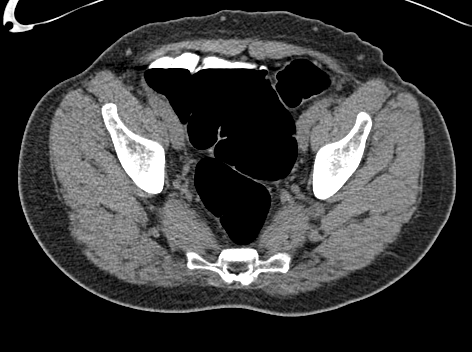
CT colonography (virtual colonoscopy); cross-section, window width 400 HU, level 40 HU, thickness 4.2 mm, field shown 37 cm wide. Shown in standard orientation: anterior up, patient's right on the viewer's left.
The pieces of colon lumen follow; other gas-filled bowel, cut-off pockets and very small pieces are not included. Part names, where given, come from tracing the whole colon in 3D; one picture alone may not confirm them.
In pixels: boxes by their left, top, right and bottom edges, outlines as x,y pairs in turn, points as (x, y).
Position: prone (face down), as the fluid layers on the front side.
Level: about 10 cm below the top of the iliac crests. Colon lumen: 3 pieces.
1. Colon, across the midline: outline (184,54,191,57,188,78,196,74,195,55,200,61,216,58,263,68,262,79,293,124,287,137,295,141,295,156,284,176,254,177,237,168,238,161,231,163,217,156,216,146,229,137,221,134,222,122,215,130,212,144,200,148,192,143,189,124,194,112,190,109,182,120,169,98,147,79,153,62); 4.8 cm wide; about 10% fluid, tagged (690 HU), fluid at (l=149, t=54, r=191, b=70) and (l=194, t=55, r=258, b=73).
2. Colon, near the midline: outline (205,159,219,162,267,192,267,209,249,240,234,239,221,221,225,213,222,211,217,215,203,201,195,177,199,163); 3.5 cm wide; gas only.
3. Colon, on the patient's left: outline (301,60,308,62,322,73,326,83,318,92,308,96,301,93,299,102,291,106,283,99,277,88,279,82,277,76,281,72,286,72,287,67,290,68,293,62); 2.5 cm wide; gas only.
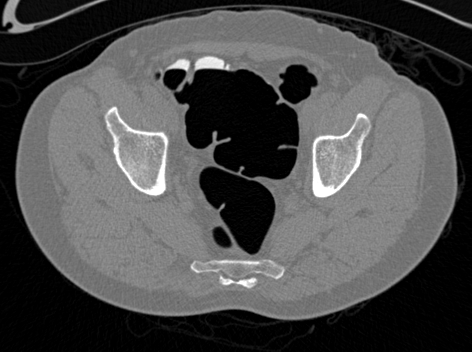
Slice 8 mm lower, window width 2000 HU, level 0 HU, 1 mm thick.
The open lumen of the colon shows in 5 places.
1. Colon, on the patient's right: (l=164, t=60, r=187, b=89); 1.5 cm wide; about 35% fluid, tagged bright, near 800 HU, up to 9 mm deep, fluid at (l=167, t=60, r=187, b=70).
2. Colon, across the midline: outline (206,56,221,59,236,71,246,70,260,77,277,95,275,104,283,103,295,112,297,145,282,143,276,148,296,151,294,163,284,177,248,176,242,173,243,165,235,171,217,163,216,146,229,142,231,137,218,140,215,129,206,146,195,147,189,142,185,117,190,105,179,102,175,93,193,82,193,63); 5.3 cm wide; about 5% fluid, tagged bright, near 800 HU, up to 13 mm deep, fluid at (l=193, t=56, r=235, b=72).
3. Colon, near the midline: outline (212,167,257,182,270,193,273,214,256,252,245,250,222,218,220,212,226,203,222,202,217,208,208,201,200,184,200,175,204,169); 3.8 cm wide; no fluid.
4. Colon, near the midline: (l=214, t=228, r=230, b=246); 0.9 cm wide; no fluid.
5. Colon, on the patient's left: (l=279, t=65, r=316, b=103); 2.1 cm wide; no fluid.
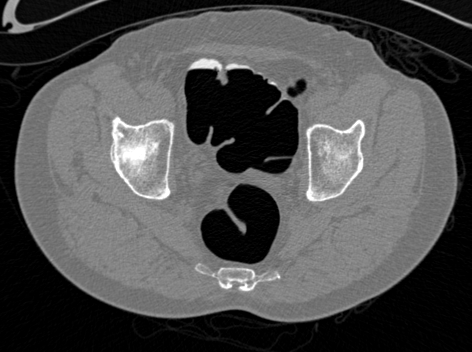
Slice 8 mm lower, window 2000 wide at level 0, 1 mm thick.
3 separate pieces of colon lumen.
1. Colon, across the midline: (l=185, t=59, r=297, b=172); 5.1 cm wide; 5% of it is fluid, contrast-tagged, about 790 HU, up to 10 mm deep, fluid at (l=189, t=59, r=247, b=71).
2. Colon, near the midline: (l=201, t=185, r=278, b=263); 2.9 cm wide; filled with gas.
3. Colon, on the patient's left: (l=288, t=80, r=305, b=96); 0.6 cm wide; no fluid.